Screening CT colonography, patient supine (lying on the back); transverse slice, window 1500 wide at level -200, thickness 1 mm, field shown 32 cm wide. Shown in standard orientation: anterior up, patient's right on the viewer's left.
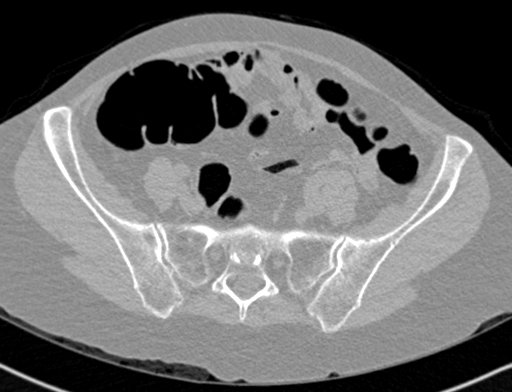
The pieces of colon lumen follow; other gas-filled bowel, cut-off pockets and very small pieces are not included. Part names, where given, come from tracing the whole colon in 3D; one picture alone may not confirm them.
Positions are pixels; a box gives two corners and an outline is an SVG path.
Height: about 5 cm below the top of the iliac crests. The open lumen of the colon shows in 6 places.
Ascending colon near the cecum, on the patient's right, at x1=97 y1=60 x2=245 y2=149: 4.0 cm wide, gas-filled, no fluid. Sigmoid colon, on the patient's right, at x1=199 y1=164 x2=229 y2=205: 1.8 cm wide, gas-filled, no fluid. Sigmoid colon, near the midline, at x1=219 y1=197 x2=241 y2=215: 1.0 cm wide, gas-filled, no fluid. Cecum, near the midline, at x1=250 y1=116 x2=266 y2=135: 0.9 cm wide, gas-filled, no fluid. Sigmoid colon, on the patient's left, at x1=317 y1=80 x2=346 y2=105: 1.2 cm wide, no fluid. Sigmoid colon near the descending colon, on the patient's left, at x1=378 y1=145 x2=417 y2=182: 1.8 cm wide, no fluid.